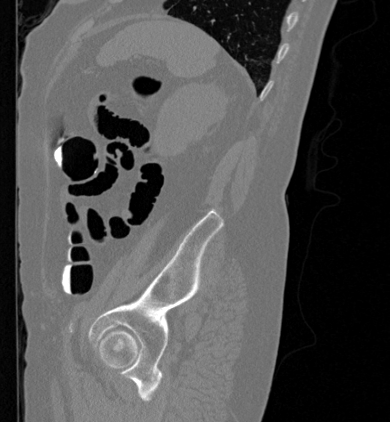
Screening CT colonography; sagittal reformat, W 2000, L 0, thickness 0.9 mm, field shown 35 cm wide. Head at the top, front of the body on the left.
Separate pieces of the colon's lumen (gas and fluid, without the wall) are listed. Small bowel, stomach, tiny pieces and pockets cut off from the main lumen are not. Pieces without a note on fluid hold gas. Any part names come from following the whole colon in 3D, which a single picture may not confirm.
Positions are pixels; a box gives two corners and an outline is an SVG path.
The fluid lies against the front wall of the bowel, so the patient is prone.
The plane lies 7 cm left of the midline. The open lumen of the colon shows in 5 places.
1. Transverse colon: x1=54 y1=137 x2=97 y2=180; 3.1 cm wide; 15% of it is fluid, tagged bright, near 1180 HU, up to 10 mm deep, fluid at x1=54 y1=140 x2=64 y2=168.
2. Sigmoid colon: x1=62 y1=264 x2=92 y2=294; 2.5 cm wide; fluid fills about 30%, tagged (1050 HU), up to 10 mm deep, fluid at x1=62 y1=264 x2=72 y2=294.
3. Sigmoid colon: x1=68 y1=247 x2=88 y2=260; 1.2 cm wide; almost all gas.
4. Sigmoid colon: x1=72 y1=232 x2=81 y2=242; 0.8 cm wide; gas-filled; some tagged residue lies along the wall.
5. Splenic flexure: x1=133 y1=77 x2=160 y2=94; 1.6 cm wide.